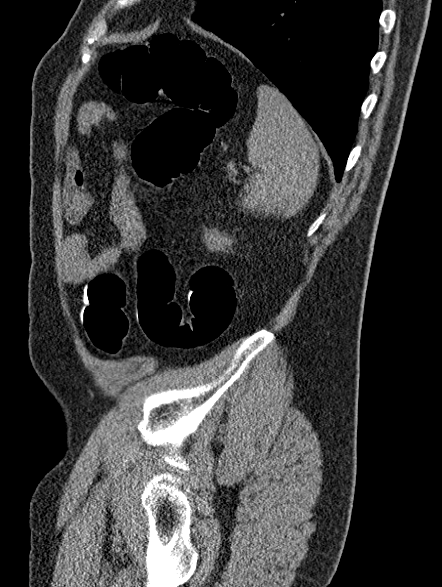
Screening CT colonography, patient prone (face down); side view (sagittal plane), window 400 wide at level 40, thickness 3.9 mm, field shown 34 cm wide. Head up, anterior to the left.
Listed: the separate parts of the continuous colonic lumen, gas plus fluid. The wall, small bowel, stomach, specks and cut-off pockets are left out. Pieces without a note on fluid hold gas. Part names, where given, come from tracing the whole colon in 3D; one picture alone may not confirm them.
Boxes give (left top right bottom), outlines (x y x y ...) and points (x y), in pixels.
The plane lies 10 cm left of the midline. 4 separate pieces of colon lumen.
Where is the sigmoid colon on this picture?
(81 276 127 350), 3.0 cm wide, fluid fills about 5%, tagged (550 HU), fluid at (81 286 91 312).
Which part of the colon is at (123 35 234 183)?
Descending colon running into the splenic flexure, 4.3 cm wide.
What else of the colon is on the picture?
Splenic flexure running into the transverse colon, (101 53 119 89), 1.4 cm wide.
Descending colon near the sigmoid colon, outline (151 253 161 255 172 272 172 291 164 304 174 304 178 309 175 334 187 326 196 337 193 321 197 318 191 306 196 290 191 285 198 272 214 268 229 279 231 283 223 285 232 289 234 307 228 322 215 336 186 346 159 342 145 331 139 317 139 269 141 261), 3.2 cm wide.